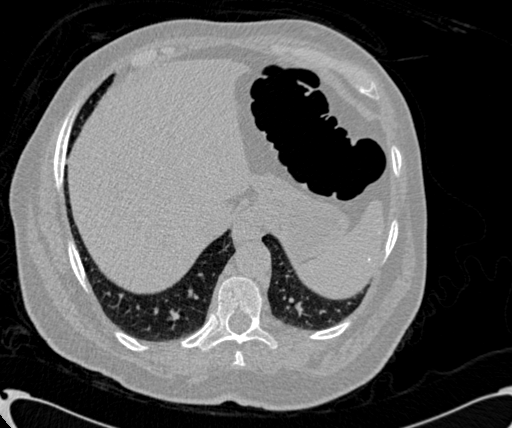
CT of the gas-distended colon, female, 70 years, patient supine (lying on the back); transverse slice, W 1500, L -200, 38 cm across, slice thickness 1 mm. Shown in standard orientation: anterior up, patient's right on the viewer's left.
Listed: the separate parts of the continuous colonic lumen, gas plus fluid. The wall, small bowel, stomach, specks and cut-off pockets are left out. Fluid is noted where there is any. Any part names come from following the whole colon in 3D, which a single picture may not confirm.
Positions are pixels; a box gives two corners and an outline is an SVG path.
Level: about 17 cm above the top of the iliac crests. Colon lumen: one piece.
1. Left colic (splenic) flexure running into the transverse colon, on the patient's left: outline M270 66L313 73L319 83L315 87L299 79L295 81L307 89L305 97L315 91L324 96L328 110L319 117L325 116V121L334 117L333 128L346 131L344 136L352 147L361 139H370L379 146L384 168L361 192L348 199L338 198L336 191L330 195L314 192L306 181L295 179L282 163L279 150L267 139L266 131L257 126L251 109L255 101L251 88L256 80L268 77L263 71Z; 4.6 cm wide.